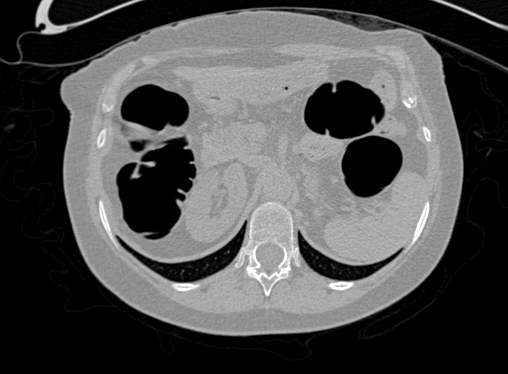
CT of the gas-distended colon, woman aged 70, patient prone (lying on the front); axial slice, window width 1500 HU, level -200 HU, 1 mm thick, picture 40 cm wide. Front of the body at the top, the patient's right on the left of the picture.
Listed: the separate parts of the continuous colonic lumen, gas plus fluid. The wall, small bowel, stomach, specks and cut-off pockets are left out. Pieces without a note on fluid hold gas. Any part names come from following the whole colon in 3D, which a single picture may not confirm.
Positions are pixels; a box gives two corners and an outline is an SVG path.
The slice lies about 12 cm above the top of the iliac crests. 5 separate pieces of colon lumen.
Right colic (hepatic) flexure running into the ascending colon, on the patient's right, at outline M180 138L186 142L182 149L189 150L193 158L188 161L195 168L194 176L187 178L191 186L187 191L176 188L184 198L174 200L179 215L168 232L149 238L146 236L157 233L136 231L125 220L117 176L124 166L135 163L129 178L138 179L142 175L141 165L151 168L157 163L142 160L143 156L164 147L167 141Z: 4.1 cm wide. Transverse colon near the right colic (hepatic) flexure, on the patient's right, at x1=121 y1=85 x2=187 y2=129: 3.2 cm wide. Transverse colon, on the patient's right, at x1=131 y1=141 x2=144 y2=150: 0.7 cm wide. Transverse colon near the splenic flexure, on the patient's left, at x1=305 y1=81 x2=383 y2=138: 3.7 cm wide. Descending colon, on the patient's left, at x1=342 y1=136 x2=401 y2=196: 4.1 cm wide.